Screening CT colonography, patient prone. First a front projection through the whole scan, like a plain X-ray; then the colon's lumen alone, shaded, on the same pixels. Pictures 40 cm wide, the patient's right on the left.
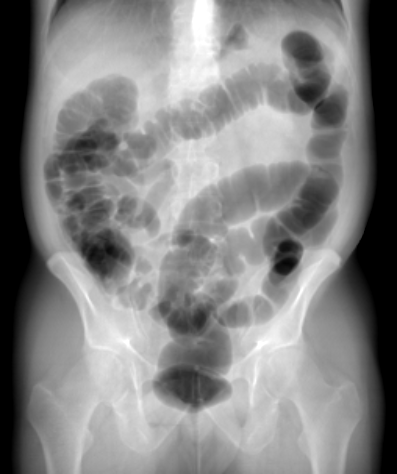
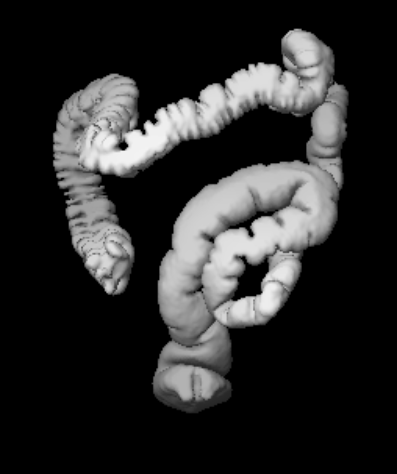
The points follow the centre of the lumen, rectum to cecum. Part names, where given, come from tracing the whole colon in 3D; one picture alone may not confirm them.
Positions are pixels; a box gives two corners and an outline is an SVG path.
Rectum: (x=191, y=402) -> (x=188, y=364) -> (x=210, y=343) -> (x=203, y=326).
Upper rectum or lowest sigmoid colon: (x=203, y=326) -> (x=185, y=308) -> (x=180, y=274).
Sigmoid colon: (x=180, y=274) -> (x=192, y=241) -> (x=215, y=211) -> (x=248, y=190) -> (x=285, y=182) -> (x=316, y=193) -> (x=313, y=226) -> (x=279, y=236) -> (x=245, y=245) -> (x=223, y=268) -> (x=217, y=300) -> (x=238, y=316) -> (x=265, y=310) -> (x=284, y=282) -> (x=281, y=269).
Sigmoid-descending junction: (x=281, y=269) -> (x=289, y=255) -> (x=280, y=257) -> (x=277, y=244).
Descending colon: (x=277, y=244) -> (x=299, y=218) -> (x=320, y=193) -> (x=327, y=159) -> (x=329, y=129) -> (x=332, y=110) -> (x=314, y=90) -> (x=307, y=66).
Splenic flexure: (x=307, y=66) -> (x=303, y=47) -> (x=315, y=65) -> (x=316, y=82).
Transverse colon: (x=316, y=82) -> (x=288, y=98) -> (x=254, y=87) -> (x=221, y=107) -> (x=191, y=124) -> (x=160, y=137) -> (x=127, y=159) -> (x=94, y=151) -> (x=102, y=132) -> (x=111, y=120).
Right colic (hepatic) flexure: (x=111, y=120) -> (x=112, y=96) -> (x=80, y=113).
Ascending colon: (x=80, y=113) -> (x=71, y=146) -> (x=81, y=183) -> (x=90, y=210).
Upper cecum or lowest ascending colon: (x=90, y=210) -> (x=96, y=243).
Cecum: (x=96, y=243) -> (x=108, y=255) -> (x=113, y=260).
The colon measures 184 cm along its middle. Gas 2,000 mL, fluid 10 mL. Widest in the rectum, 4.4 cm. The splenic flexure is 20 cm and the hepatic flexure 15 cm above the top of the iliac crests. A sigmoid loop reaches 7 cm above the top of the iliac crests.